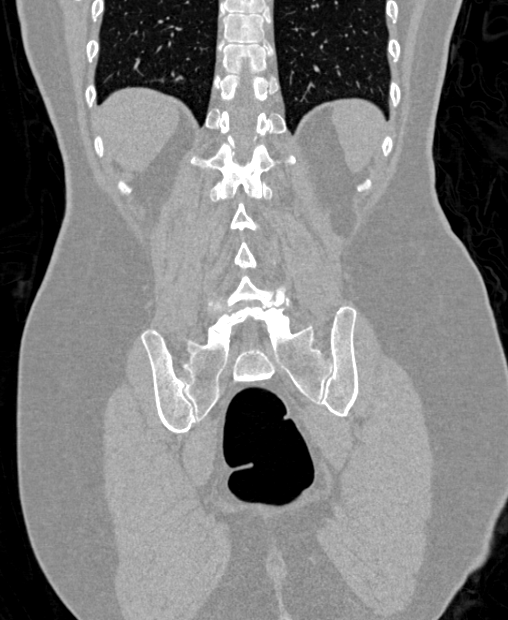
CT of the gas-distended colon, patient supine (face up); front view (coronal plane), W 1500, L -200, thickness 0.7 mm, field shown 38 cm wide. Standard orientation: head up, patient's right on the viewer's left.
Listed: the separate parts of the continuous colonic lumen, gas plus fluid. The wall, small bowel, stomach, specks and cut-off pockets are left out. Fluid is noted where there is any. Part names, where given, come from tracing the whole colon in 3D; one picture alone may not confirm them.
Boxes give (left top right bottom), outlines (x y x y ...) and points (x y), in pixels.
One piece of colon lumen.
Rectum near the sigmoid colon, near the midline, at (223 388 313 504): 4.6 cm wide.